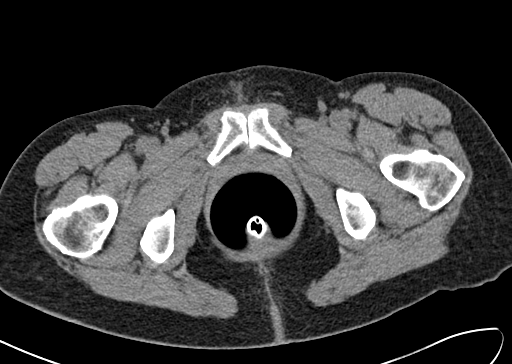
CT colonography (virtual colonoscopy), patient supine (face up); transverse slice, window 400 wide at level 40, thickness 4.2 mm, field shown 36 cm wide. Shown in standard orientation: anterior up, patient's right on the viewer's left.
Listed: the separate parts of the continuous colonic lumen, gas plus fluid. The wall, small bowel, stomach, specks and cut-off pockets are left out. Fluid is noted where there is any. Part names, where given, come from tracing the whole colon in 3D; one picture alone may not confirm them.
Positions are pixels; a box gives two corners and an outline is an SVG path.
Level: about 17 cm below the top of the iliac crests. The open lumen of the colon shows in one place.
1. Rectum, near the midline: x1=212 y1=176 x2=294 y2=243; 2.7 cm wide; gas, with bright residue at its wall.